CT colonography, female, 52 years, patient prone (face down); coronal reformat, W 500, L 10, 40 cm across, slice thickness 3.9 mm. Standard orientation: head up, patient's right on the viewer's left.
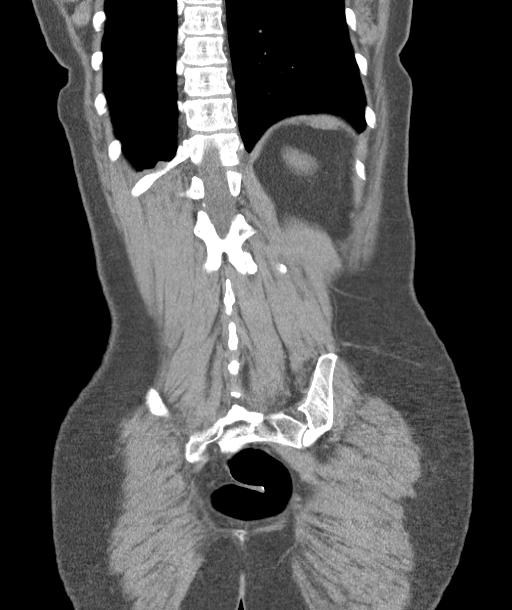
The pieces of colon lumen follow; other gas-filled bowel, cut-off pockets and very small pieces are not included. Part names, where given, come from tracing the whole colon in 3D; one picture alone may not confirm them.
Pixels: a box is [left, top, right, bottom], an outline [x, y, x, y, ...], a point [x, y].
The open lumen of the colon shows in one place.
1. Rectum near the sigmoid colon, near the midline: [214, 450, 289, 517]; 2.6 cm wide; gas-filled, no fluid.